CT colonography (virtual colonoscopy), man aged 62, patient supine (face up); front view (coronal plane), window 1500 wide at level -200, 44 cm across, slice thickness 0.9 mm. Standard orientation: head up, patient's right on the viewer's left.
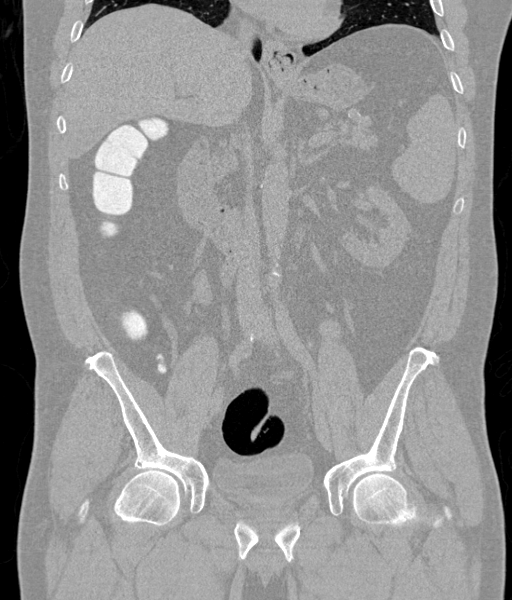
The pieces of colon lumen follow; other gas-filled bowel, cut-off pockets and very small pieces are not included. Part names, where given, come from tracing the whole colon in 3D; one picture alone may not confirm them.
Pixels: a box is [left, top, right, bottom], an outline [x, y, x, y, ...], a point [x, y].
Colon lumen: 4 pieces.
1. Ascending colon, on the patient's right: outline [151, 118, 161, 119, 166, 124, 166, 133, 157, 139, 146, 140, 146, 147, 131, 174, 125, 177, 131, 184, 128, 210, 121, 214, 105, 213, 98, 208, 94, 197, 94, 174, 99, 170, 95, 162, 98, 151, 114, 130, 122, 126, 138, 129, 141, 120]; 3.4 cm wide; filled with fluid, tagged bright, near 440 HU.
2. Ascending colon, on the patient's right: [102, 221, 116, 236]; 1.2 cm wide; filled with fluid, tagged bright, near 330 HU.
3. Cecum, on the patient's right: [123, 311, 145, 338]; 1.8 cm wide; fluid-filled, almost no gas, contrast-tagged, about 440 HU.
4. Sigmoid colon, near the midline: outline [251, 389, 261, 390, 266, 397, 267, 406, 264, 415, 250, 430, 250, 441, 255, 441, 266, 421, 271, 419, 270, 416, 281, 421, 283, 431, 279, 441, 272, 446, 257, 453, 239, 454, 225, 441, 223, 422, 230, 403]; 2.9 cm wide; gas only.